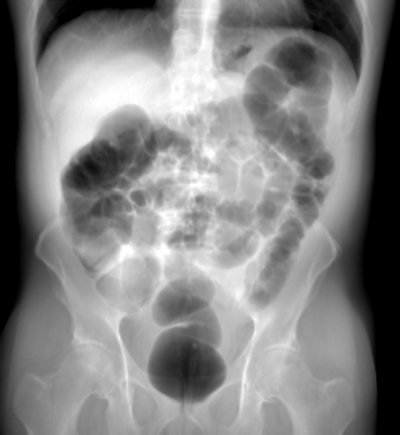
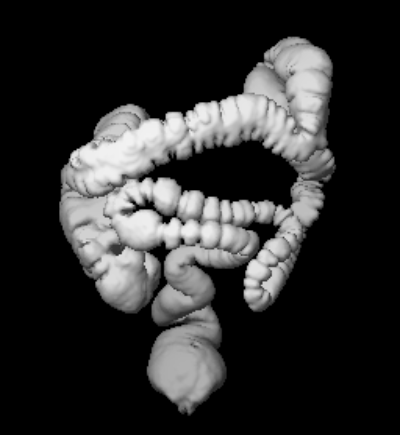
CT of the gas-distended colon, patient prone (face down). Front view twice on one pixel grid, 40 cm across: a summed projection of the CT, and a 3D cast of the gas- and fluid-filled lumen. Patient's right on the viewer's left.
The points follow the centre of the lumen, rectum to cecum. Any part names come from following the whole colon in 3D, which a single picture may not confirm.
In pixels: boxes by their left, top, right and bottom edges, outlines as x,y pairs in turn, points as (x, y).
Rectum: (190, 407) to (171, 378) to (184, 354) to (191, 338).
Rectosigmoid region: (191, 338) to (181, 315) to (178, 301).
Sigmoid colon: (178, 301) to (194, 285) to (182, 256) to (217, 256) to (246, 248) to (234, 239) to (198, 232) to (159, 233) to (122, 223) to (134, 192) to (173, 200) to (209, 213) to (245, 213) to (276, 213) to (293, 241) to (269, 257) to (253, 289) to (265, 292) to (274, 276).
Junction of the sigmoid and descending colon: (274, 276) to (284, 255) to (298, 220) to (308, 206).
Descending colon: (308, 206) to (303, 196) to (317, 170) to (316, 167) to (296, 142) to (273, 110) to (266, 82) to (282, 71).
Splenic flexure: (282, 71) to (296, 57) to (307, 68).
Transverse colon: (307, 68) to (310, 100) to (309, 140) to (278, 132) to (246, 115) to (209, 125) to (173, 138) to (137, 155) to (101, 172) to (86, 170) to (107, 151).
Hepatic flexure: (107, 151) to (127, 128) to (136, 146).
Ascending colon: (136, 146) to (110, 172) to (90, 202) to (92, 226) to (99, 252).
Cecum-ascending junction: (99, 252) to (110, 263).
Cecum: (110, 263) to (130, 278).
Length along the centre, lowest rectum to cecum: 207 cm. Lumen volume: 2,220 mL gas, 90 mL fluid. The largest share of the fluid, 40 mL, is in the cecum. The lumen is widest in the ascending colon (4.2 cm). The splenic flexure is 16 cm and the hepatic flexure 9 cm above the iliac crests. A sigmoid loop reaches 2 cm above the iliac crests.